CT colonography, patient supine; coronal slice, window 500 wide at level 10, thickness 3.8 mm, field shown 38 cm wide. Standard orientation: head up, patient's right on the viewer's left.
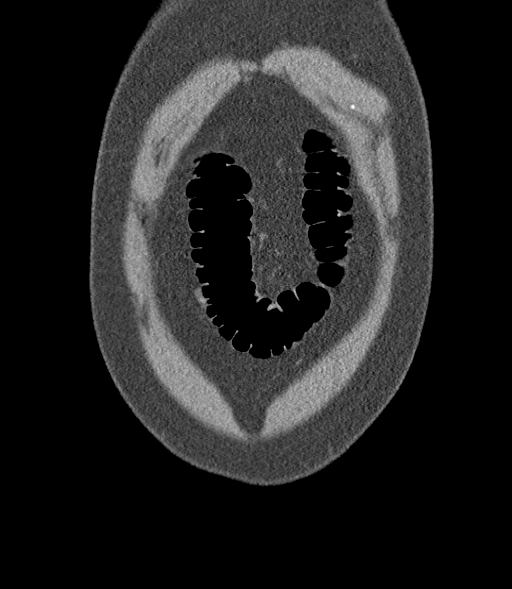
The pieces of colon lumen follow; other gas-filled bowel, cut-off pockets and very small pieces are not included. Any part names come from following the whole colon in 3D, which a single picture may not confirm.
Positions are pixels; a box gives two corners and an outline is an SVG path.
5 separate pieces of colon lumen.
1. Transverse colon, across the midline: outline M217 155L228 159L221 163L225 168H239L249 181L234 201H246L251 211L243 236L250 274L243 282L253 285L252 303L268 300L266 313L284 315L282 293L290 291L302 307L297 289L310 284L322 307L278 353L270 347L268 355L256 356L252 341L238 349L233 340L240 330L226 337L220 332L225 323H216L219 315L209 312L213 303L204 288L211 284L198 273L206 266L193 256L204 247L192 244V237L206 230H194L189 220L205 208L191 206L199 196H189L188 188L202 178L197 168Z; 3.4 cm wide; gas only.
2. Transverse colon, on the patient's left: x1=303 y1=152 x2=349 y2=247; 2.0 cm wide; gas only.
3. Transverse colon, on the patient's left: x1=305 y1=132 x2=326 y2=150; 1.2 cm wide; gas only.
4. Transverse colon, on the patient's left: x1=317 y1=248 x2=343 y2=259; 0.8 cm wide; no fluid.
5. Transverse colon, on the patient's left: x1=319 y1=264 x2=340 y2=283; 1.4 cm wide; no fluid.